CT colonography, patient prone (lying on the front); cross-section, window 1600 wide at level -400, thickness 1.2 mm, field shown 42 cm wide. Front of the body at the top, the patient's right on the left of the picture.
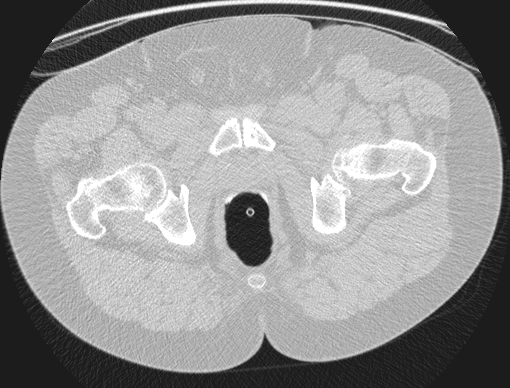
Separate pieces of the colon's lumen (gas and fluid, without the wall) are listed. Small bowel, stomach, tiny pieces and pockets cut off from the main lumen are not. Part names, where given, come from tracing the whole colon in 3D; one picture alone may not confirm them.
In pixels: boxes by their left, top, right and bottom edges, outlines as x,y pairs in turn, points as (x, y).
The slice lies about 17 cm below the top of the iliac crests. One piece of colon lumen.
Rectum, near the midline, at (l=225, t=193, r=271, b=265): 3.4 cm wide, gas-filled; some tagged residue lies along the wall.
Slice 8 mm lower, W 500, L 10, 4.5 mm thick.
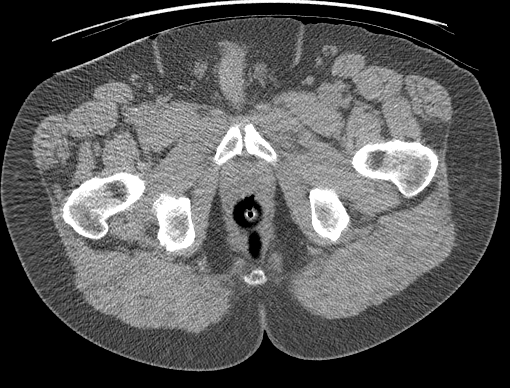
Colon lumen: one piece.
Rectum, near the midline, at (l=237, t=197, r=252, b=212): 0.4 cm wide, no fluid.